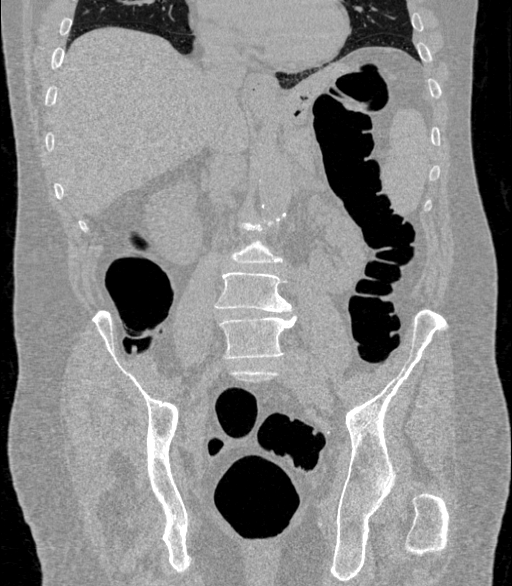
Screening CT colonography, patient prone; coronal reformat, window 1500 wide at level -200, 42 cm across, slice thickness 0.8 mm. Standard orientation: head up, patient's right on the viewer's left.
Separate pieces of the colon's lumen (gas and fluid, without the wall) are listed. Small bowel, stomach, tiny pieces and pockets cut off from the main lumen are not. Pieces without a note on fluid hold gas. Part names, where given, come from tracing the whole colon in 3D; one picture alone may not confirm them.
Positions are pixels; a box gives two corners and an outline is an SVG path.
Colon lumen: 7 pieces.
1. Cecum, on the patient's right: x1=105 y1=257 x2=172 y2=331; 4.7 cm wide.
2. Rectum, across the midline: x1=214 y1=456 x2=298 y2=537; 6.1 cm wide.
3. Sigmoid colon, near the midline: x1=216 y1=388 x2=256 y2=437; 3.2 cm wide.
4. Sigmoid colon, on the patient's left: outline M274 413L285 415L290 422L298 420L311 427V434L315 437L319 433L322 435L324 444L317 452L316 463L312 468L305 469L300 464L296 466L293 457L286 451L282 455L272 448H264L259 443L260 427Z; 2.8 cm wide.
5. Descending colon near the left colic (splenic) flexure, on the patient's left: outline M322 95L335 99L348 111L369 117L371 127L360 132L370 134L373 143L362 159L377 163L380 189L374 193L384 195L392 210L390 214L402 217L400 223H409L414 232L408 244L412 255L398 265L399 276L389 283L390 292L384 294L356 291L361 280H378L366 275L368 262L398 263L376 255L394 248L369 246L362 228L329 183L314 128L313 107Z; 3.6 cm wide.
6. Left colic (splenic) flexure, on the patient's left: outline M368 64L375 66L376 71L385 84L386 101L378 109H371L369 107L371 99L359 100L344 93L336 84L337 80L342 76L362 72L361 68Z; 2.4 cm wide.
7. Sigmoid-descending junction, on the patient's left: x1=349 y1=295 x2=399 y2=362; 3.2 cm wide.